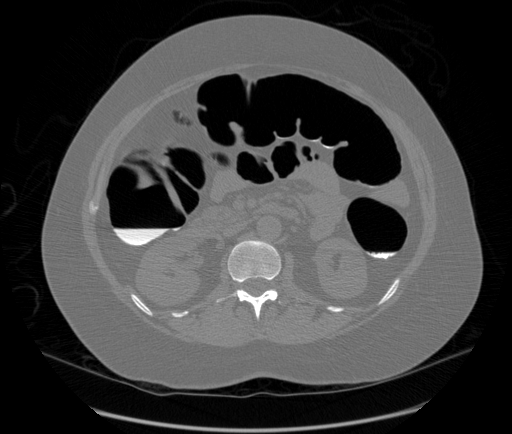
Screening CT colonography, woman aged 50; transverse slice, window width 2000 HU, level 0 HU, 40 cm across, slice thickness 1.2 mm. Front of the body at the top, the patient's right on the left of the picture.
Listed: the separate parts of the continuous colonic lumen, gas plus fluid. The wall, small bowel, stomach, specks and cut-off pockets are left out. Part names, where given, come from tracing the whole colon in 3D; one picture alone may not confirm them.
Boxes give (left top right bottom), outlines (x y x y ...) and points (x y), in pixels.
Patient supine (lying on the back): fluid settles along the posterior wall.
Height: about 10 cm above the top of the iliac crests. Colon lumen: 5 pieces.
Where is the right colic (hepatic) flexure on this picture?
On the patient's right, outline (178 148 193 152 198 156 204 177 203 183 200 187 198 188 194 186 176 169 170 156 166 154 170 149 174 150), 1.9 cm wide, gas-filled, no fluid; on the patient's right, outline (167 169 172 171 183 183 196 192 198 198 197 203 189 212 185 210 180 197 170 179), 1.4 cm wide, filled with gas.
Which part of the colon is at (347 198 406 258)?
Descending colon, 3.8 cm wide, about 5% fluid, tagged bright, near 830 HU, up to 6 mm deep, fluid at (368 251 395 258).
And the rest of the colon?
Ascending colon near the cecum, on the patient's right, outline (118 167 127 168 133 172 136 176 135 188 139 190 160 182 149 171 150 168 152 169 160 179 171 204 184 217 183 223 177 230 165 231 141 245 128 244 116 234 111 220 107 189 110 178), 4.2 cm wide, about 20% fluid, tagged (820 HU), up to 15 mm deep, fluid at (114 227 170 245).
Transverse colon, across the midline, outline (234 74 240 78 248 102 252 85 259 80 291 74 318 81 368 107 392 137 399 156 398 173 378 184 341 176 334 167 334 152 349 142 345 139 329 145 322 142 321 135 308 138 300 132 299 117 292 134 280 136 273 130 274 139 265 145 246 142 244 127 234 120 227 123 233 143 214 140 200 121 198 113 205 112 207 107 198 101 198 92 205 82), 4.0 cm wide, gas-filled; some tagged residue lies along the wall.
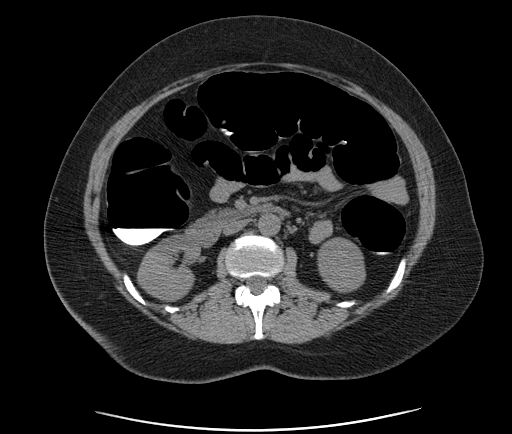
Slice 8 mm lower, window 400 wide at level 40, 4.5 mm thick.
Colon lumen: 4 pieces.
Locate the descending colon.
On the patient's left, (343 197 404 250), 2.9 cm wide, filled with gas.
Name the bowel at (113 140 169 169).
Ascending colon near the cecum, 2.1 cm wide, gas only.
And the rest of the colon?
Ascending colon near the cecum, on the patient's right, (108 167 187 244), 5.0 cm wide, fluid fills about 15%, tagged (800 HU), up to 14 mm deep, fluid at (114 227 170 244).
Transverse colon, across the midline, outline (231 73 300 74 364 103 389 129 395 144 396 167 391 173 369 181 348 181 338 172 334 157 334 149 345 147 348 141 340 138 329 143 322 133 311 136 302 129 300 116 294 123 295 130 288 135 281 135 274 128 276 139 271 145 242 148 232 139 236 131 227 127 228 119 223 117 214 123 199 99 202 85 212 77), 4.7 cm wide, gas, with bright residue at its wall.
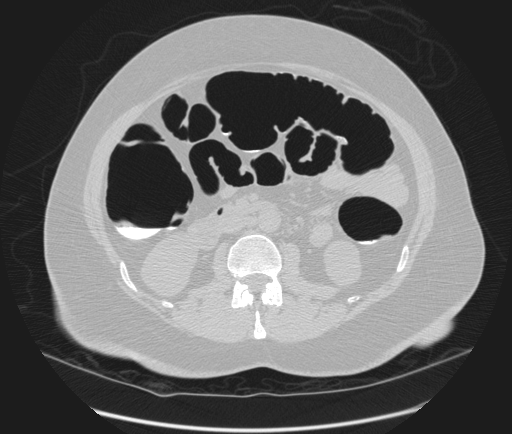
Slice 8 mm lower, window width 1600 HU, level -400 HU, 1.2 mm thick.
The open lumen of the colon shows in 3 places.
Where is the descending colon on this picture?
On the patient's left, (339 197 401 240), 3.3 cm wide, gas-filled; some tagged residue lies along the wall.
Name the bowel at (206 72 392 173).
Transverse colon, 4.9 cm wide, gas-filled; some tagged residue lies along the wall.
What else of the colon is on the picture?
Ascending colon near the cecum, on the patient's right, (107 124 192 239), 6.0 cm wide, fluid fills about 5%, tagged bright, near 780 HU, up to 12 mm deep, fluid at (120 225 173 239).